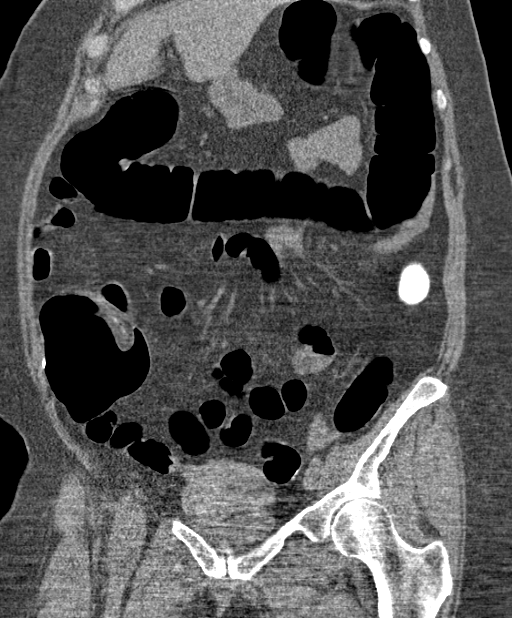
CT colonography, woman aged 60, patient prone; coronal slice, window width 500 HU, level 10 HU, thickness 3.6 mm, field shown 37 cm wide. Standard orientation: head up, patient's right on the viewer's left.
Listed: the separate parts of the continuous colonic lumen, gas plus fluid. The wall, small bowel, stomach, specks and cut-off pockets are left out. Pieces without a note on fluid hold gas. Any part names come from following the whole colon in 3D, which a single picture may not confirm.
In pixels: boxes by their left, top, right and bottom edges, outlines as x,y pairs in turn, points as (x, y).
9 separate pieces of colon lumen.
1. Loop of colon, on the patient's right: outline (55,297,59,297,58,305,76,297,91,302,93,309,89,313,104,324,119,352,126,354,132,350,135,330,146,348,147,370,140,383,83,421,76,420,60,400,46,371,41,312); 5.4 cm wide; gas, with bright residue at its wall.
2. Loop of colon, on the patient's right: outline (148,91,166,94,173,101,173,130,150,150,137,157,122,155,115,164,120,175,135,163,150,169,167,169,170,174,175,169,190,170,190,194,180,220,136,219,100,210,62,170,66,146,77,135,101,123,118,102,135,102,139,92); 3.8 cm wide.
3. Loop of colon, on the patient's right: outline (181,414,186,414,188,417,190,417,192,421,200,427,200,432,206,439,204,443,205,445,198,451,193,452,190,449,187,449,173,432,172,421,177,415); 1.7 cm wide.
4. Loop of colon, across the midline: outline (220,172,229,172,238,179,243,174,267,172,272,187,277,185,279,189,286,176,295,174,306,178,315,189,321,186,326,195,334,190,353,192,367,224,358,229,351,224,340,226,311,209,295,214,265,209,255,215,201,219,194,214,201,175); 3.2 cm wide.
5. Loop of colon, near the midline: (l=264, t=446, r=299, b=482); 1.7 cm wide.
6. Loop of colon, near the midline: (l=280, t=1, r=334, b=73); 3.3 cm wide.
7. Loop of colon, on the patient's left: outline (378,362,380,364,384,362,389,368,388,380,381,378,379,381,386,393,383,400,360,425,354,428,341,428,337,425,335,418,339,404,357,378); 2.4 cm wide.
8. Loop of colon, on the patient's left: (l=357, t=14, r=434, b=226); 4.2 cm wide.
9. Loop of colon, on the patient's left: (l=399, t=266, r=428, b=302); 2.1 cm wide; filled with fluid, tagged (920 HU).